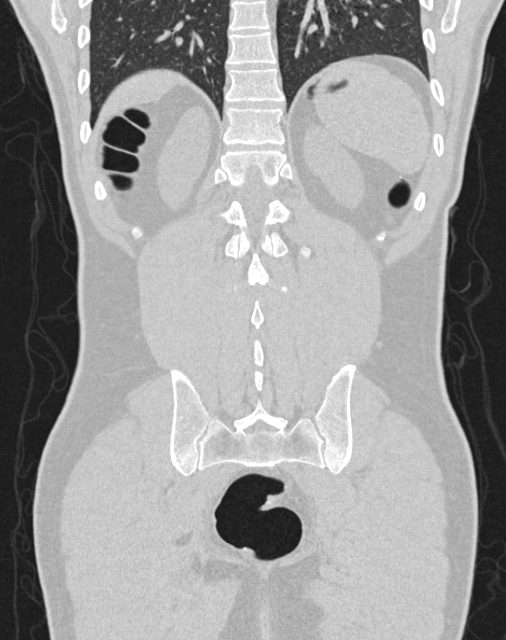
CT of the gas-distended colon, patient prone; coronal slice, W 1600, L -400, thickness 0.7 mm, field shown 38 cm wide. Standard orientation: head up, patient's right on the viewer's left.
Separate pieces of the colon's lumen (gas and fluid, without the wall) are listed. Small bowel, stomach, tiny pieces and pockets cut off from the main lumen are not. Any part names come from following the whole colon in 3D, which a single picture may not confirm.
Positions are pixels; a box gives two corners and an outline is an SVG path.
Colon lumen: 6 pieces.
Right colic (hepatic) flexure running into the ascending colon, on the patient's right, at outline M117 116L121 117L141 131L144 135L143 141L136 145V151L134 152L114 146L103 138L108 124Z: 2.0 cm wide, no fluid. Ascending colon near the right colic (hepatic) flexure, on the patient's right, at x1=103 y1=147 x2=137 y2=171: 1.4 cm wide, filled with gas. Ascending colon near the right colic (hepatic) flexure, on the patient's right, at x1=112 y1=176 x2=130 y2=188: 0.8 cm wide, gas only. Right colic (hepatic) flexure, on the patient's right, at x1=125 y1=110 x2=148 y2=127: 0.9 cm wide, gas-filled, no fluid. Rectum near the sigmoid colon, near the midline, at x1=215 y1=474 x2=301 y2=558: 3.5 cm wide, no fluid. Descending colon, on the patient's left, at x1=389 y1=183 x2=408 y2=206: 1.3 cm wide, no fluid.